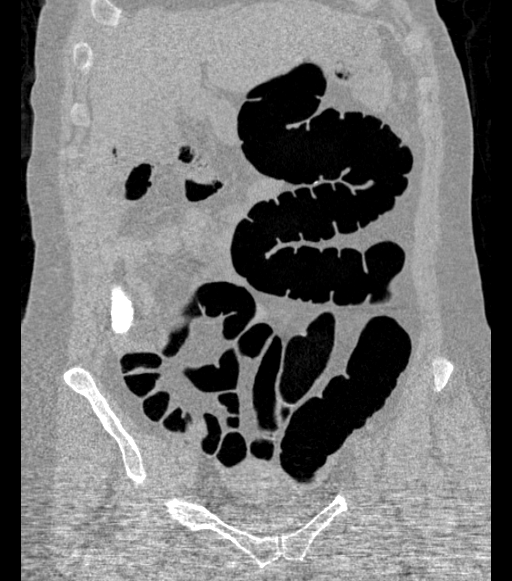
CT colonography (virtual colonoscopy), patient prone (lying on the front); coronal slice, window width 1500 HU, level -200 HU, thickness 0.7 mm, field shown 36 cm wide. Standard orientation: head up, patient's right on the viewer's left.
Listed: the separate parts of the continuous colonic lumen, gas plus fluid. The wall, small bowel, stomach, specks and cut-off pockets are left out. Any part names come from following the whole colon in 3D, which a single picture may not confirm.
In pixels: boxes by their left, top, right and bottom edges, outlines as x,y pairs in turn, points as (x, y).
The open lumen of the colon shows in 4 places.
Cecum, on the patient's right, at (l=111, t=284, r=132, b=333): 1.5 cm wide, filled with fluid, tagged (3070 HU). Transverse colon, on the patient's left, at outline (304,64,319,68,325,87,314,96,319,100,314,112,286,123,286,130,305,124,309,131,311,119,327,109,337,111,339,119,360,113,378,119,380,130,387,125,412,162,401,175,405,188,373,220,363,226,358,220,349,232,340,232,333,220,331,237,316,241,301,231,298,240,277,235,263,255,269,259,288,247,295,255,304,246,321,254,334,248,340,258,343,249,353,249,367,274,365,252,391,242,402,250,403,262,382,299,371,301,368,292,359,303,339,305,333,289,327,300,315,303,289,297,289,288,276,295,252,286,233,264,237,226,243,219,254,222,248,214,259,202,273,200,278,206,280,194,296,198,302,188,316,199,313,188,324,183,333,191,341,183,356,196,356,190,375,183,343,180,350,166,334,179,319,174,311,183,293,183,260,172,246,157,238,116,246,101,262,99,248,98,249,92): 3.8 cm wide, filled with gas. Sigmoid colon, on the patient's left, at outline (324,313,329,313,334,321,332,345,325,365,304,394,293,403,287,401,281,392,280,383,288,343,300,335,306,338,309,325): 2.9 cm wide, no fluid. Sigmoid colon near the descending colon, on the patient's left, at outline (380,316,392,318,407,334,407,362,383,404,325,456,311,477,298,480,284,469,280,457,291,417,308,400,322,399,333,377,350,378,347,366,361,333,372,318): 3.9 cm wide, gas-filled, no fluid.